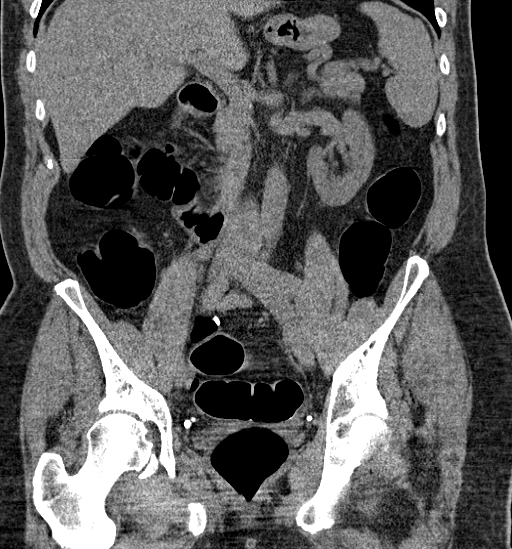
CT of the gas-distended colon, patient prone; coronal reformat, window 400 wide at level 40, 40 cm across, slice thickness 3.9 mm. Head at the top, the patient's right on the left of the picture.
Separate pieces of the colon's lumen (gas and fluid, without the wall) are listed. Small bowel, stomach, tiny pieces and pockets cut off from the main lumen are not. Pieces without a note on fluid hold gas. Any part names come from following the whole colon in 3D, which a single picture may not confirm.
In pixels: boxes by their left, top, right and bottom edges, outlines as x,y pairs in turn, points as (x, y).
Colon lumen: 10 pieces.
Right colic (hepatic) flexure, on the patient's right, at (l=71, t=159, r=132, b=205): 3.2 cm wide. Upper cecum or lowest ascending colon, on the patient's right, at (l=84, t=231, r=154, b=305): 3.9 cm wide. Right colic (hepatic) flexure, on the patient's right, at (l=89, t=136, r=119, b=153): 1.2 cm wide. Transverse colon, on the patient's right, at outline (152,152,165,160,171,160,180,176,184,172,192,175,194,178,192,192,186,200,177,201,174,198,177,188,176,182,172,184,168,197,161,197,158,193,151,193,147,190,141,179,144,172,139,170,139,165,143,158): 2.5 cm wide. Sigmoid colon, near the midline, at (l=191, t=336, r=242, b=373): 2.7 cm wide. Sigmoid colon, on the patient's right, at (l=194, t=324, r=214, b=339): 0.9 cm wide. Sigmoid colon, across the midline, at (l=196, t=381, r=302, b=420): 2.6 cm wide. Rectum, near the midline, at outline (249,430,266,431,275,436,285,446,286,454,273,471,262,477,251,497,246,497,242,490,218,471,213,458,218,450,222,451,227,440,235,436,242,437): 3.8 cm wide. Junction of the sigmoid and descending colon, on the patient's left, at (l=340, t=222, r=389, b=293): 3.6 cm wide. Descending colon, on the patient's left, at (l=368, t=169, r=418, b=225): 3.5 cm wide.